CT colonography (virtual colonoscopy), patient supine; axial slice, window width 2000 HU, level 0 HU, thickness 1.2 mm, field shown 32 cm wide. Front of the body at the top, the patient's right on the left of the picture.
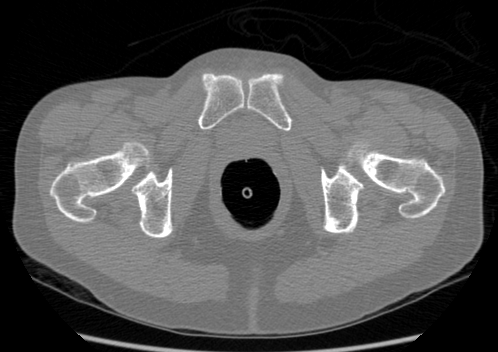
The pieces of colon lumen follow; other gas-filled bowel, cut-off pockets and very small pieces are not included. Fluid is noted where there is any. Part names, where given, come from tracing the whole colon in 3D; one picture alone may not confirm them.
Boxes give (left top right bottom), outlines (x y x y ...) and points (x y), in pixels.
Level: about 15 cm below the iliac crests. The open lumen of the colon shows in one place.
1. Rectum, near the midline: (221 159 279 227); 3.6 cm wide.